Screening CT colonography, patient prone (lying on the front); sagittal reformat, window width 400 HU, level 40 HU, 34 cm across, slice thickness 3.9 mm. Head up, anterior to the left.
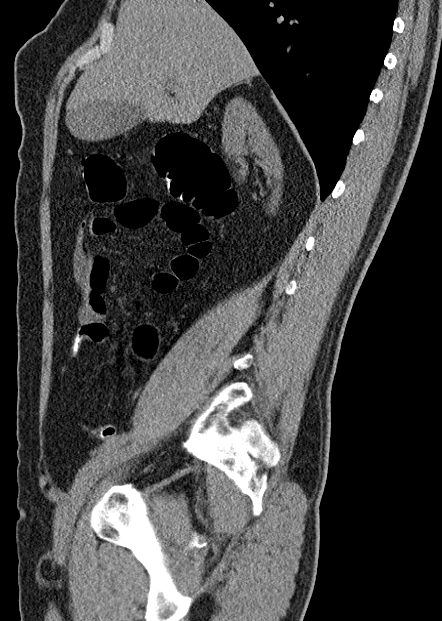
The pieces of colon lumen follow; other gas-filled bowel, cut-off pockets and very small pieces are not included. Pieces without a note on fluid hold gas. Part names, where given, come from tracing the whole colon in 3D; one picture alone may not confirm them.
Boxes give (left top right bottom), outlines (x y x y ...) and points (x y), in pixels.
The plane lies 6 cm right of the midline. The open lumen of the colon shows in 2 places.
1. Transverse colon near the right colic (hepatic) flexure: (81 156 124 201); 2.4 cm wide; a trace of fluid.
2. Right colic (hepatic) flexure running into the ascending colon: outline (180 133 204 144 210 155 221 160 229 183 223 192 232 191 235 196 235 204 227 212 205 212 204 205 198 207 194 203 196 195 184 199 184 190 178 195 172 194 174 179 169 177 169 170 163 173 158 170 156 149 166 136); 3.5 cm wide; gas-filled; some tagged residue lies along the wall.